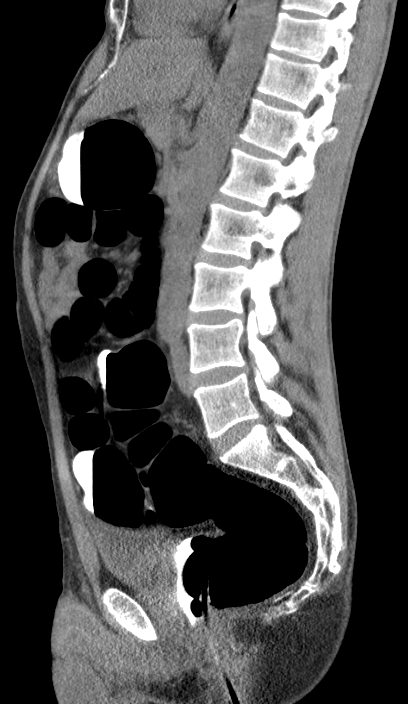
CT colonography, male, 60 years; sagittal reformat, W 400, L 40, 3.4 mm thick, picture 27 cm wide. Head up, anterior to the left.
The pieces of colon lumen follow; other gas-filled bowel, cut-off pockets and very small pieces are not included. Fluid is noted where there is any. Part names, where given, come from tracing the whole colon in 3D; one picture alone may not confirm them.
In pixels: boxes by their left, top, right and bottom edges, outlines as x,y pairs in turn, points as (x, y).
Patient prone (lying on the front): fluid settles along the front wall.
The plane lies 1 cm left of the midline. 6 separate pieces of colon lumen.
1. Transverse colon: (l=58, t=122, r=154, b=206); 4.8 cm wide; about 25% fluid, tagged (640 HU), up to 19 mm deep, fluid at (l=58, t=131, r=85, b=204).
2. Sigmoid colon: (l=74, t=447, r=142, b=524); 3.6 cm wide; about 25% fluid, tagged bright, near 790 HU, up to 17 mm deep, fluid at (l=74, t=451, r=98, b=511).
3. Sigmoid colon: (l=98, t=343, r=167, b=406); 3.9 cm wide; about 10% fluid, contrast-tagged, about 660 HU, up to 9 mm deep, fluid at (l=98, t=351, r=111, b=389).
4. Sigmoid colon: outline (147,411,151,411,154,413,154,417,149,423,124,437,119,435,118,424,116,422,117,416,122,416,126,413); 1.3 cm wide.
5. Sigmoid colon: outline (156,425,161,425,167,431,167,439,147,461,140,465,133,458,132,450,138,438,144,432); 1.5 cm wide.
6. Rectum near the sigmoid colon: outline (179,437,199,450,204,466,270,493,290,507,304,532,301,543,305,560,298,576,257,601,217,605,218,600,211,593,212,567,207,560,193,597,198,614,184,612,178,598,178,547,188,537,214,542,233,534,219,526,213,516,180,526,172,526,160,517,151,471,158,457); 5.0 cm wide; about 5% fluid, tagged bright, near 450 HU, up to 16 mm deep, fluid at (l=175, t=537, r=198, b=614).